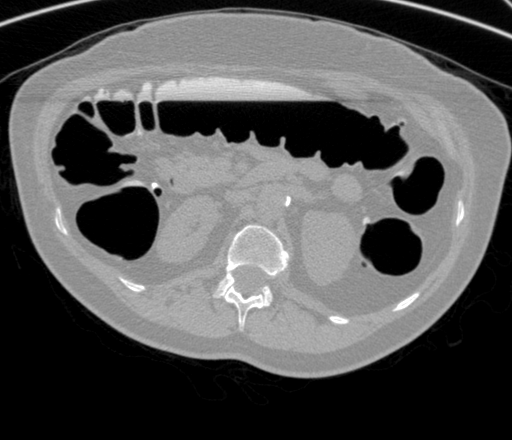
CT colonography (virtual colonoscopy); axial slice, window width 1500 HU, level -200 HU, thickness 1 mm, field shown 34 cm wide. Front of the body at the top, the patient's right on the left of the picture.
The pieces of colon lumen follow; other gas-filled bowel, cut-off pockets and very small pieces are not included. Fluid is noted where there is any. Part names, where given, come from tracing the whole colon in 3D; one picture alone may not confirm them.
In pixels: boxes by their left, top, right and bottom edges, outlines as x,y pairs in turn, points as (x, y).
Position: prone, as the fluid layers on the front side.
Level: about 9 cm above the iliac crests. 8 separate pieces of colon lumen.
Transverse colon running into the right colic (hepatic) flexure, on the patient's right, at outline (74,115,105,134,111,144,106,149,107,153,135,158,132,162,121,162,117,166,121,171,130,173,110,184,88,181,73,183,62,176,60,173,66,167,55,163,52,153,57,146,58,134): 3.3 cm wide. Ascending colon near the right colic (hepatic) flexure, on the patient's right, at (l=77, t=180, r=157, b=259): 4.2 cm wide, 5% of it is fluid, near 190 HU, up to 8 mm deep, fluid at (l=126, t=180, r=151, b=191). Transverse colon near the right colic (hepatic) flexure, on the patient's right, at (l=79, t=102, r=93, b=115): 0.6 cm wide. Transverse colon, on the patient's right, at (l=96, t=89, r=134, b=134): 2.2 cm wide, about 30% fluid, near 160 HU, up to 10 mm deep, fluid at (l=96, t=89, r=132, b=103). Transverse colon, on the patient's right, at (l=140, t=103, r=153, b=129): 0.8 cm wide. Transverse colon, across the midline, at outline (184,76,239,76,293,85,367,119,376,117,384,133,398,127,398,137,406,150,382,168,367,168,360,159,329,166,320,149,312,155,294,156,285,147,284,135,276,145,266,145,259,142,252,129,241,141,228,141,218,126,211,134,198,130,185,135,166,132,160,125,157,84): 3.8 cm wide, 25% of it is fluid, contrast-tagged, about 240 HU, up to 19 mm deep, fluid at (l=157, t=76, r=327, b=103). Descending colon, on the patient's left, at (l=361, t=219, r=420, b=274): 3.3 cm wide. Transverse colon near the splenic flexure, on the patient's left, at (l=392, t=158, r=443, b=213): 2.5 cm wide.